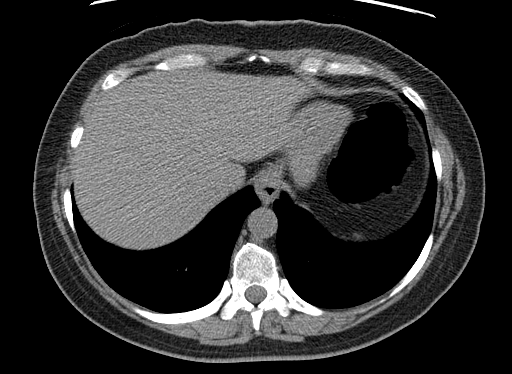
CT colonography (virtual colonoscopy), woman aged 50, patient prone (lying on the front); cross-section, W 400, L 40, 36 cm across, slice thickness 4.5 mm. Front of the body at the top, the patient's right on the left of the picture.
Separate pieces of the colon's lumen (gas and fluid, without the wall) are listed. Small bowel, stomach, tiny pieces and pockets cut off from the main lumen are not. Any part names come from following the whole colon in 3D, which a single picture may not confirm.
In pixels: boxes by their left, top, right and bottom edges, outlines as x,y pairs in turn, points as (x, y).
Height: about 20 cm above the top of the iliac crests. The open lumen of the colon shows in one place.
1. Splenic flexure, on the patient's left: (l=329, t=105, r=405, b=199); 4.4 cm wide; no fluid.